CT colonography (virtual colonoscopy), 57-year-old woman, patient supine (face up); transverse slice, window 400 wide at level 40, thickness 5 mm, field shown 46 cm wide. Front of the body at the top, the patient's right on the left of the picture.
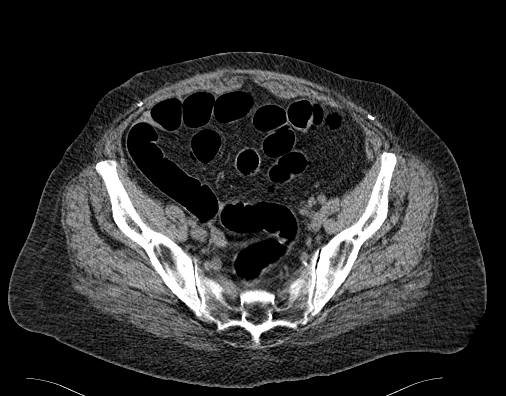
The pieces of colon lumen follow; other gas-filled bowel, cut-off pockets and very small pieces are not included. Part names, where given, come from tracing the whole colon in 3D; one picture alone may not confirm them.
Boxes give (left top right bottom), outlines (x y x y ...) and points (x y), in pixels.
Level: about 9 cm below the top of the iliac crests. 5 separate pieces of colon lumen.
1. Sigmoid colon, near the midline: (222 203 294 236); 2.2 cm wide; gas only.
2. Sigmoid colon near the rectum, near the midline: outline (269 242 278 243 282 248 281 251 274 258 263 263 254 272 248 267 245 269 245 271 243 271 239 266 239 261 242 254 255 246 261 246); 1.8 cm wide; gas-filled, no fluid.
3. Sigmoid colon, on the patient's left: outline (292 154 299 155 304 159 305 162 302 169 299 171 295 171 291 168 288 171 286 177 281 180 273 178 270 173 271 171 279 168 280 160 282 158); 1.4 cm wide; gas-filled, no fluid.
4. Sigmoid colon, on the patient's left: (288 101 309 125); 1.8 cm wide; gas-filled, no fluid.
5. Sigmoid colon, on the patient's left: (315 108 321 121); 0.6 cm wide; gas-filled, no fluid.